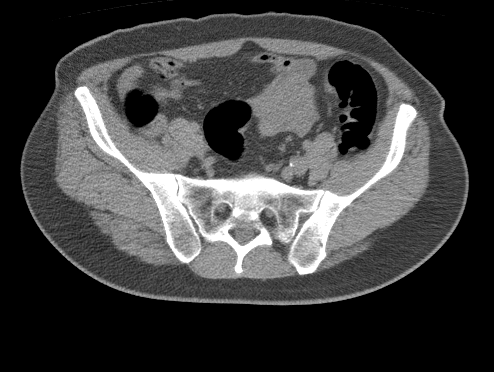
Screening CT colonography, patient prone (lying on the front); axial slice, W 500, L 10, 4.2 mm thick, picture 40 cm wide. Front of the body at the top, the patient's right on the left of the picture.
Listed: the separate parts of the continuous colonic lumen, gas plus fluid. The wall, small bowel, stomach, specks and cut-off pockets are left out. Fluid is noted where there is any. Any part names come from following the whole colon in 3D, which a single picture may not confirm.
In pixels: boxes by their left, top, right and bottom edges, outlines as x,y pairs in turn, points as (x, y).
Level: about 6 cm below the iliac crests. 3 separate pieces of colon lumen.
Cecum, on the patient's right, at (l=130, t=98, r=154, b=122): 1.7 cm wide. Sigmoid colon, near the midline, at (l=205, t=103, r=248, b=154): 2.5 cm wide. Sigmoid colon near the descending colon, on the patient's left, at outline (343,62,353,67,359,67,368,76,374,91,372,119,365,135,365,143,353,143,346,148,345,152,340,150,345,139,344,136,354,131,346,125,362,123,362,119,352,114,354,110,369,104,351,104,356,88,350,87,343,99,339,87,332,83,330,79,332,68): 2.0 cm wide.